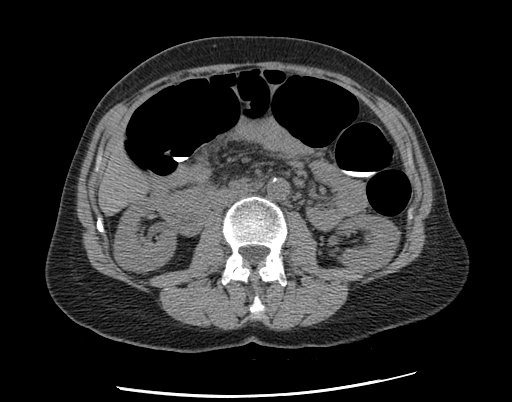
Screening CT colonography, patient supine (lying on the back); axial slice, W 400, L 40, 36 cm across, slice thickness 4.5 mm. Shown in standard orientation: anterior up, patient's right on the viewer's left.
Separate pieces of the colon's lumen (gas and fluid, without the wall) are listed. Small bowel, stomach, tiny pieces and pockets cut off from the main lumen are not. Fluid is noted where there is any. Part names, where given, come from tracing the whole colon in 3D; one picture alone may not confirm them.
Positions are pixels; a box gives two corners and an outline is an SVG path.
Level: about 6 cm above the top of the iliac crests. 5 separate pieces of colon lumen.
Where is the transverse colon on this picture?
On the patient's left, x1=274 y1=77 x2=356 y2=146, 4.2 cm wide; on the patient's left, x1=336 y1=124 x2=383 y2=175, 3.3 cm wide, fluid fills about 5%, tagged (720 HU), up to 4 mm deep, fluid at x1=345 y1=170 x2=372 y2=175.
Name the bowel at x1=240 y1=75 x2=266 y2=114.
Sigmoid colon, 1.7 cm wide.
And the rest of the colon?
Right colic (hepatic) flexure running into the ascending colon, on the patient's right, outline M193 80H205L213 100V80L229 89L237 102V116L229 126L221 130L218 126L212 137L188 155H175L172 147L160 151L174 166L164 173L156 172L133 153L131 146L145 149L146 144L139 136L128 135L130 121L140 107L160 92Z, 4.3 cm wide, gas, with bright residue at its wall.
Descending colon, on the patient's left, x1=367 y1=171 x2=409 y2=214, 2.8 cm wide.